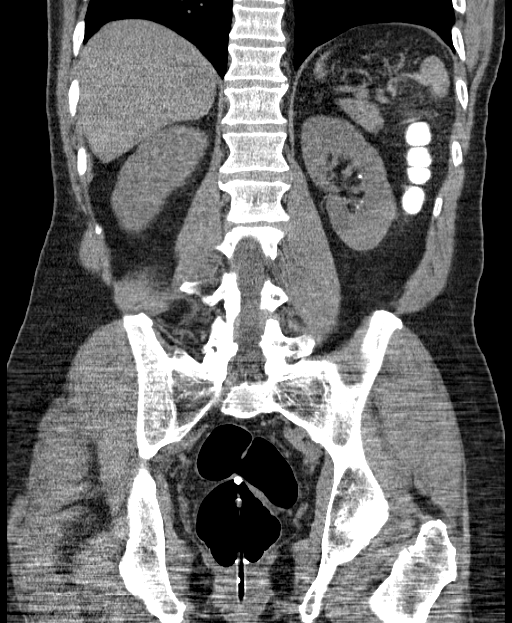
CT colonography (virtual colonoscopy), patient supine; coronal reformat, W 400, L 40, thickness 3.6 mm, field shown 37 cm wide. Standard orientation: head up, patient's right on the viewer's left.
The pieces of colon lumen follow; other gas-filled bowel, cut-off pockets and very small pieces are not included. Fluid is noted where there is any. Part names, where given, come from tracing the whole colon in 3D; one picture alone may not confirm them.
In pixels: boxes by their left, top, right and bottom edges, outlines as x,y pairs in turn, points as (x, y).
8 separate pieces of colon lumen.
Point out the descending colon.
On the patient's left, (l=404, t=190, r=421, b=211), 0.7 cm wide, filled with fluid, contrast-tagged, about 1260 HU; on the patient's left, (l=408, t=124, r=427, b=144), 1.3 cm wide, fluid-filled, almost no gas, tagged bright, near 1180 HU; on the patient's left, (l=410, t=148, r=427, b=165), 1.1 cm wide, fluid-filled, almost no gas, tagged bright, near 1190 HU; on the patient's left, (l=410, t=167, r=427, b=181), 1.0 cm wide, filled with fluid, tagged bright, near 1130 HU.
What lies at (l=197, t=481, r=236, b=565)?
Rectum, 2.7 cm wide, gas, with bright residue at its wall.
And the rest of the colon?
Upper rectum or lowest sigmoid colon, near the midline, (l=198, t=425, r=250, b=479), 2.7 cm wide.
Rectum near the sigmoid colon, near the midline, outline (256,440,263,440,270,444,287,464,296,487,295,497,291,503,287,505,276,503,264,490,238,471), 2.8 cm wide.
Rectum, near the midline, outline (242,483,252,497,277,521,279,527,277,536,268,546,262,549,261,554,253,561,247,558,243,543,242,508,245,499,240,492), 2.4 cm wide, gas, with bright residue at its wall.